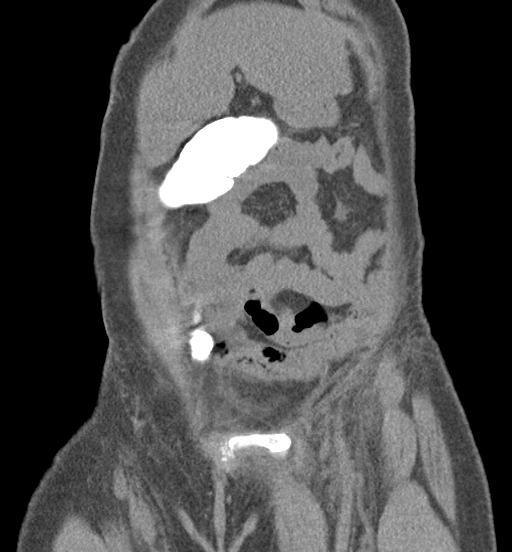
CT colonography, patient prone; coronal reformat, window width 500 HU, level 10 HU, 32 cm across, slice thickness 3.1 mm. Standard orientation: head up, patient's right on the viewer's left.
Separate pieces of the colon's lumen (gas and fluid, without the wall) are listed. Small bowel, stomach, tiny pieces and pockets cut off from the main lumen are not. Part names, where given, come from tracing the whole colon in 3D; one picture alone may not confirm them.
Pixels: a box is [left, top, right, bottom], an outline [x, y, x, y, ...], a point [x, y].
2 separate pieces of colon lumen.
| Part | Side | Place | Width | Content |
| --- | --- | --- | --- | --- |
| colon | on the patient's right | outline [243, 117, 271, 124, 274, 137, 265, 153, 235, 176, 226, 173, 232, 183, 214, 198, 169, 203, 162, 187, 180, 156, 184, 152, 198, 155, 194, 141, 208, 128, 227, 118] | 3.2 cm | filled with fluid, tagged (1080 HU) |
| colon | on the patient's right | [195, 334, 209, 358] | 0.8 cm | fluid-filled, almost no gas, contrast-tagged, about 1970 HU |